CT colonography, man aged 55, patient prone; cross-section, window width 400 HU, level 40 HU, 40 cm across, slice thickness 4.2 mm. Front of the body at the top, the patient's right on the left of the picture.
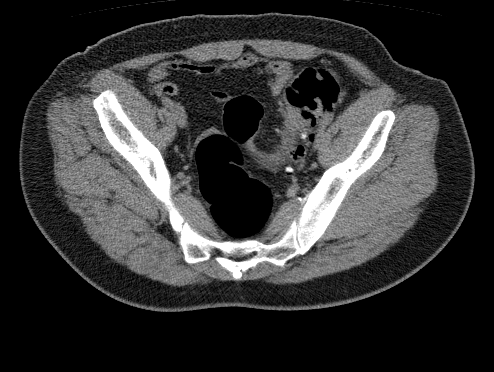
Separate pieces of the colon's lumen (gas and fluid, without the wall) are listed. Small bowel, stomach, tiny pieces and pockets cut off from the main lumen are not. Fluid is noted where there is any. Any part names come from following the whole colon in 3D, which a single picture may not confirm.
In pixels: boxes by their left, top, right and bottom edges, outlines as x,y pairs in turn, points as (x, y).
Height: about 9 cm below the top of the iliac crests. The open lumen of the colon shows in 3 places.
1. Sigmoid colon near the rectum, near the midline: outline (210,137,221,137,230,142,240,158,239,161,228,158,226,165,240,169,249,180,260,183,268,192,266,215,250,232,235,233,224,227,212,211,214,203,201,189,197,150); 4.3 cm wide.
2. Sigmoid colon, near the midline: (l=224, t=97, r=262, b=138); 2.6 cm wide.
3. Sigmoid colon, on the patient's left: outline (310,71,318,82,327,81,329,79,326,75,331,78,336,85,334,97,329,101,329,105,319,94,310,98,315,105,314,107,307,103,295,103,289,97,288,92,295,96,299,96,301,94,301,90,294,84,297,80,302,79,304,73); 1.5 cm wide.